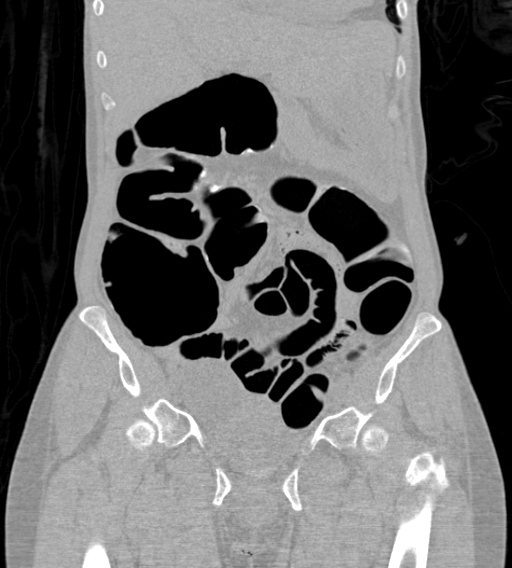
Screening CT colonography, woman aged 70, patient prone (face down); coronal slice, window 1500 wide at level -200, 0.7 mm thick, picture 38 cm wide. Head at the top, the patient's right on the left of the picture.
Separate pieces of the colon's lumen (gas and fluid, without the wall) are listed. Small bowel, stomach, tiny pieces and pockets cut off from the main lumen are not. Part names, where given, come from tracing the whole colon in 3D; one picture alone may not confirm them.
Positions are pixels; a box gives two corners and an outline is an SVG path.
The open lumen of the colon shows in 10 places.
Cecum, on the patient's right, at x1=101 y1=223 x2=218 y2=345: 6.5 cm wide, filled with gas. Transverse colon running into the hepatic flexure, on the patient's right, at x1=116 y1=130 x2=135 y2=165: 1.3 cm wide, gas-filled, no fluid. Transverse colon, on the patient's right, at outline M170 155L199 165L197 177L188 191L152 193L147 198L188 200L192 204L190 211L196 210L202 223L200 234L193 238L148 229L122 217L117 206L120 185L126 176L148 170L173 172L175 167Z: 2.7 cm wide, gas, with bright residue at its wall. Transverse colon, on the patient's right, at x1=135 y1=73 x2=276 y2=155: 4.2 cm wide, gas, with bright residue at its wall. Transverse colon, near the midline, at outline M225 189L243 191L250 201L241 207L252 206L256 209L244 224L245 227L266 224L262 244L247 262L232 268L233 275L229 279L215 272L205 249L221 218L214 217L205 198Z: 3.3 cm wide, gas-filled; some tagged residue lies along the wall. Transverse colon, on the patient's left, at x1=272 y1=178 x2=315 y2=211: 2.3 cm wide, no fluid. Sigmoid colon, on the patient's left, at outline M313 374L322 375L327 379L325 390L313 384L308 385L313 396L321 403L320 410L308 424L301 427L289 426L282 414V403L307 377Z: 2.5 cm wide, filled with gas. Transverse colon, on the patient's left, at outline M331 188L353 194L376 214L386 228V235L379 243L349 260L314 229L309 219L311 208Z: 3.8 cm wide, gas-filled, no fluid. Transverse colon, on the patient's left, at outline M376 260L392 261L410 268L412 279L407 281L395 275H387L360 291L352 290L345 284L344 277L349 267L366 261Z: 1.9 cm wide, gas only. Sigmoid-descending junction, on the patient's left, at x1=360 y1=280 x2=410 y2=333: 3.0 cm wide, filled with gas.